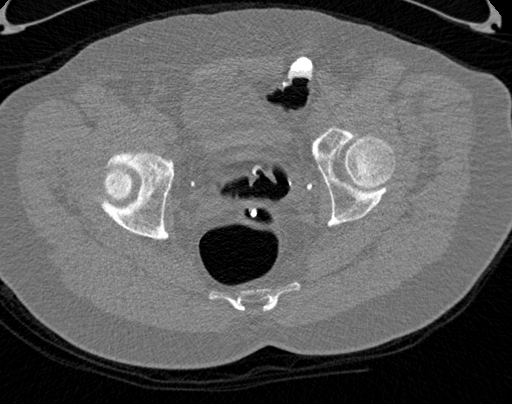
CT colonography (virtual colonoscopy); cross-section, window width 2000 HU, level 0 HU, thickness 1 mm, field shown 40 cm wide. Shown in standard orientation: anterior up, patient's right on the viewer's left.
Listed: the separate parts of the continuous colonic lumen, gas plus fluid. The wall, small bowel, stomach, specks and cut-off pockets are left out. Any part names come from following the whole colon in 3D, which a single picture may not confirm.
In pixels: boxes by their left, top, right and bottom edges, outlines as x,y pairs in turn, points as (x, y).
The fluid lies against the front wall of the bowel, so the patient is prone (lying on the front).
Height: about 14 cm below the top of the iliac crests. The open lumen of the colon shows in 4 places.
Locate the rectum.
Rectum near the sigmoid colon, near the midline, (l=199, t=225, r=277, b=284), 4.5 cm wide, gas-filled, no fluid; near the midline, (l=257, t=209, r=270, b=220), 0.7 cm wide, gas, with bright residue at its wall.
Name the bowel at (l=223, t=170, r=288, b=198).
Sigmoid colon, 1.4 cm wide, gas, with bright residue at its wall.
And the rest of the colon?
Sigmoid colon, on the patient's left, outline (300,57,309,59,311,63,310,77,304,88,307,94,303,105,291,105,296,107,293,108,268,100,269,95,272,96,279,90,285,91,284,82,292,85,290,69), 1.7 cm wide, fluid fills about 40%, contrast-tagged, about 1600 HU, up to 20 mm deep, fluid at (l=289, t=57, r=311, b=81) and (l=283, t=82, r=289, b=88).
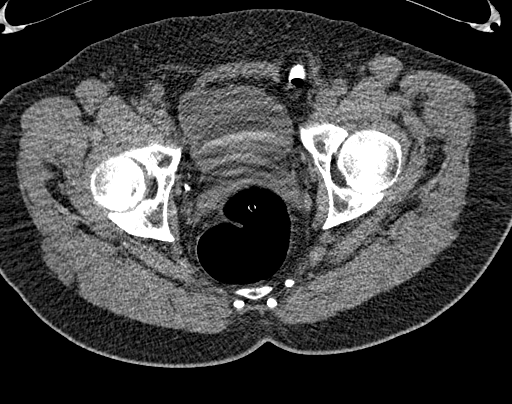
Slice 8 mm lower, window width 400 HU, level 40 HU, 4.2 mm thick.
The open lumen of the colon shows in 2 places.
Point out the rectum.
Near the midline, (l=198, t=191, r=288, b=282), 4.2 cm wide, gas-filled, no fluid.
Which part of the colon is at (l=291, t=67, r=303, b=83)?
Sigmoid colon, 0.9 cm wide, about 85% fluid, tagged (730 HU), up to 10 mm deep, fluid at (l=291, t=67, r=303, b=79).
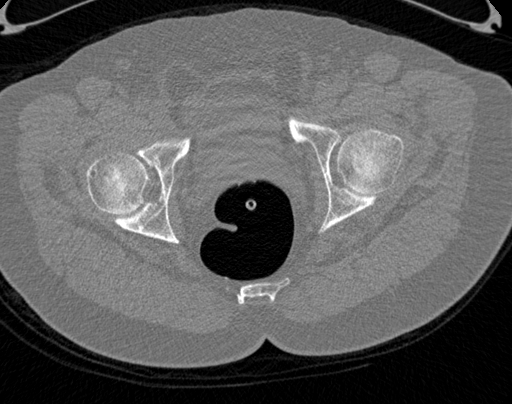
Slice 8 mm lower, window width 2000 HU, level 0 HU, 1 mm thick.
Colon lumen: one piece.
1. Rectum, across the midline: (l=201, t=182, r=293, b=279); 4.4 cm wide; gas only.